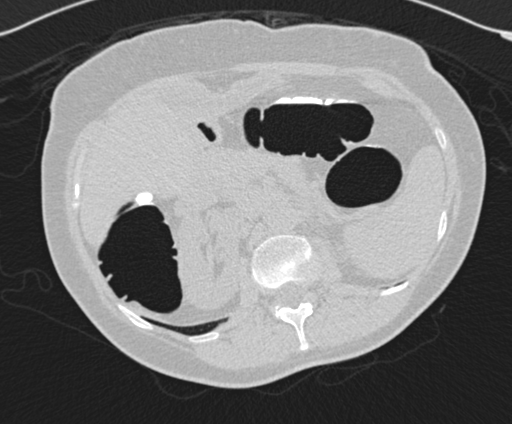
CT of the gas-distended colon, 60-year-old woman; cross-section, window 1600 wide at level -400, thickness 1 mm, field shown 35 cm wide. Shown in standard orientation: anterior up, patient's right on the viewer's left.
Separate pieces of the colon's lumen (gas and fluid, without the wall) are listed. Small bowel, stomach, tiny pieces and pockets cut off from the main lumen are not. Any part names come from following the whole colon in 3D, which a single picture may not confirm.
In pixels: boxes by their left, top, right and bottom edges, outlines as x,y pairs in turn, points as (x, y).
Position: prone (face down), as the fluid layers on the front side.
Height: about 10 cm above the top of the iliac crests. Colon lumen: 3 pieces.
Colonic loop, on the patient's right, at (l=99, t=206, r=181, b=312): 4.6 cm wide, gas-filled; some tagged residue lies along the wall. Colonic loop, near the midline, at (l=244, t=97, r=372, b=160): 3.8 cm wide, 10% of it is fluid, tagged (760 HU), up to 7 mm deep, fluid at (l=275, t=97, r=349, b=106). Colonic loop, on the patient's left, at (l=326, t=147, r=401, b=206): 3.8 cm wide, filled with gas.